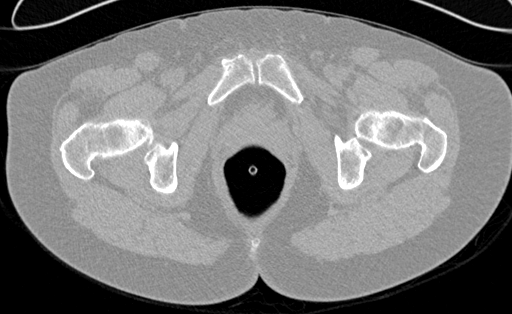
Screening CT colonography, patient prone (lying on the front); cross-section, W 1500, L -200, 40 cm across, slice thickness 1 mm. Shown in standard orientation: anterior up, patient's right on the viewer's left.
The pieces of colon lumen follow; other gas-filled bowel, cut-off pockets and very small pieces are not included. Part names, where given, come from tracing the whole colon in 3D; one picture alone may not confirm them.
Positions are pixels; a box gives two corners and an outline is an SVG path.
Height: about 16 cm below the iliac crests. The open lumen of the colon shows in one place.
1. Rectum, near the midline: x1=224 y1=147 x2=285 y2=215; 4.4 cm wide; no fluid.